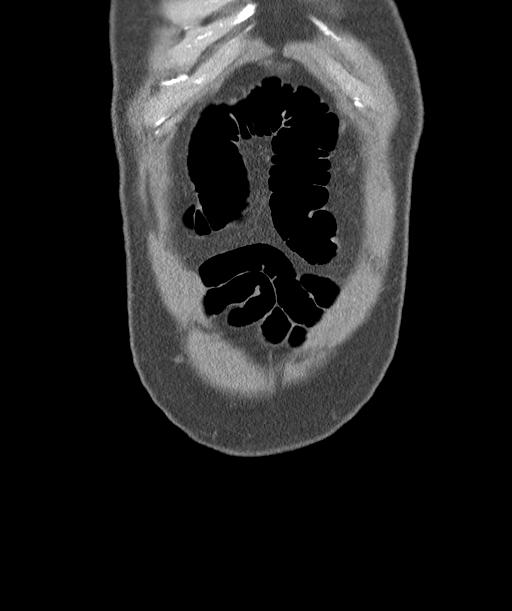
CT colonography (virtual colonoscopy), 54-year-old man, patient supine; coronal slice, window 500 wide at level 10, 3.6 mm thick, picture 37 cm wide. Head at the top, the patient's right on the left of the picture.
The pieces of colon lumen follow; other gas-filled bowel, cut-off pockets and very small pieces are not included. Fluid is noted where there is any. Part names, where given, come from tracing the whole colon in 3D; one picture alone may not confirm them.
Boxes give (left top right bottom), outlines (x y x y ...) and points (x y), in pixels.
The open lumen of the colon shows in 3 places.
1. Transverse colon, near the midline: (189 108 245 228); 3.6 cm wide.
2. Transverse colon near the right colic (hepatic) flexure, on the patient's right: (196 211 208 233); 0.8 cm wide.
3. Transverse colon, on the patient's left: outline (274 80 291 95 310 93 325 108 318 116 329 114 336 121 332 146 315 148 326 154 316 157 327 161 326 182 310 184 323 188 326 199 306 213 312 219 324 211 334 220 328 237 333 251 325 261 310 262 288 245 292 237 282 236 272 214 277 191 270 188 270 171 279 165 272 158 285 153 274 150 273 138 293 127 286 122 294 116 286 117 283 108 279 125 273 130 267 124 268 134 263 129 257 134 250 116 251 130 243 117 247 136 236 116); 2.9 cm wide.